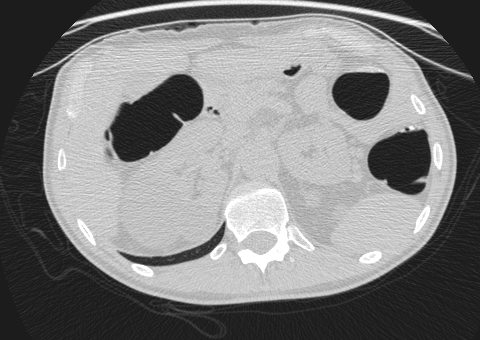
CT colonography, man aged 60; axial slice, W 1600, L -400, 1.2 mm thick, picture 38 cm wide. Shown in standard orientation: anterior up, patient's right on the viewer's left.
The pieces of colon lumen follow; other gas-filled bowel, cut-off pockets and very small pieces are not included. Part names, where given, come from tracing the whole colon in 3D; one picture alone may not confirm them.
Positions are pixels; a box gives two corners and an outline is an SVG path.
Position: prone, as the fluid layers on the anterior side.
Height: about 15 cm above the iliac crests. The open lumen of the colon shows in 3 places.
Hepatic flexure, on the patient's right, at outline M175 75H185L195 81L202 95L200 111L186 120L172 111L181 125L164 145L134 160L120 158L113 146L111 126L122 105H131Z: 4.0 cm wide, filled with gas. Transverse colon, on the patient's left, at x1=333 y1=66 x2=388 y2=119: 3.8 cm wide, about 10% fluid, about 110 HU, up to 6 mm deep, fluid at x1=348 y1=66 x2=385 y2=73. Descending colon, on the patient's left, at x1=368 y1=130 x2=430 y2=193: 3.8 cm wide, gas only.